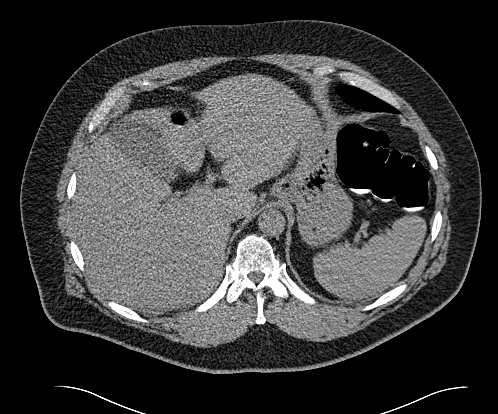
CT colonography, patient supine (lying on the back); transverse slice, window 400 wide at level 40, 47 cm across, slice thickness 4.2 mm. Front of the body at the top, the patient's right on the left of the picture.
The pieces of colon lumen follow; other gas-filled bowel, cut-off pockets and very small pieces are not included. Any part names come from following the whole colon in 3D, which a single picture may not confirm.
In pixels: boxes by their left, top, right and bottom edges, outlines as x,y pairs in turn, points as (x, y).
Level: about 18 cm above the top of the iliac crests. Colon lumen: one piece.
1. Colonic loop, on the patient's left: outline (351,125,375,132,379,145,366,138,360,145,363,150,387,150,384,165,393,151,399,153,400,160,411,157,412,169,417,163,421,165,420,173,428,175,422,208,405,209,397,200,401,196,399,190,390,197,382,197,374,193,372,187,360,193,343,181,338,172,338,136); 3.8 cm wide; 5% of it is fluid, contrast-tagged, about 430 HU, up to 6 mm deep, fluid at (l=351, t=188, r=369, b=193) and (l=404, t=205, r=422, b=210).